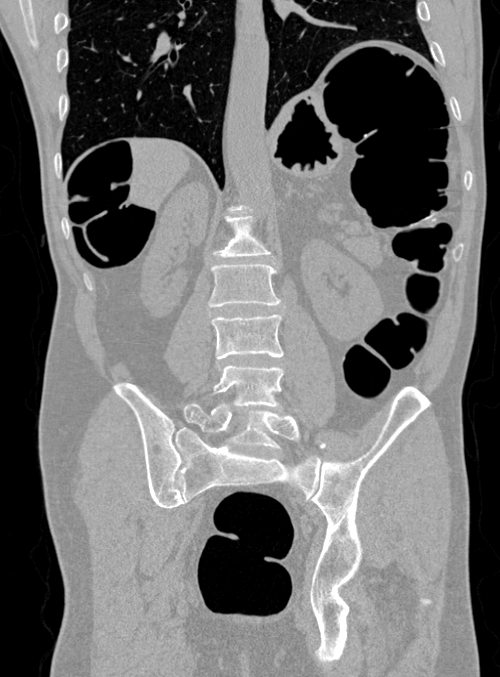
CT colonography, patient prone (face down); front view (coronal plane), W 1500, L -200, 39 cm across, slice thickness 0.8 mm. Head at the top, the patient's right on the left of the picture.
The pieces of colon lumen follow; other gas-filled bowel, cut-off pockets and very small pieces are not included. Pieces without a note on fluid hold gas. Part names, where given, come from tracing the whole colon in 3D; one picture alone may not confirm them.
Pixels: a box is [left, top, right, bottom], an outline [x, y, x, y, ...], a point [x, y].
The open lumen of the colon shows in 7 places.
Loop of colon, on the patient's right, at outline [122, 140, 129, 146, 131, 171, 127, 179, 111, 181, 109, 190, 128, 185, 127, 196, 117, 208, 144, 208, 154, 212, 154, 220, 134, 257, 122, 264, 101, 267, 81, 255, 73, 227, 81, 229, 90, 251, 108, 262, 109, 258, 91, 244, 87, 234, 87, 225, 108, 210, 79, 223, 73, 221, 69, 205, 90, 199, 80, 194, 69, 198, 68, 183, 87, 156, 99, 147]: 3.9 cm wide. Loop of colon, near the midline, at [198, 493, 293, 615]: 5.4 cm wide. Loop of colon, on the patient's left, at [324, 47, 448, 227]: 6.2 cm wide. Loop of colon, on the patient's left, at [344, 345, 389, 396]: 3.1 cm wide. Loop of colon, on the patient's left, at outline [401, 313, 412, 314, 425, 322, 425, 340, 418, 350, 413, 346, 408, 349, 412, 358, 405, 366, 393, 368, 383, 355, 366, 342, 365, 337, 383, 320, 388, 319, 398, 326, 400, 323, 397, 316]: 2.6 cm wide. Loop of colon, on the patient's left, at outline [440, 223, 446, 223, 450, 227, 451, 236, 446, 243, 438, 245, 440, 249, 445, 249, 441, 257, 442, 266, 438, 270, 431, 271, 420, 268, 418, 267, 418, 258, 409, 260, 394, 252, 392, 243, 400, 232, 419, 228, 434, 228]: 2.4 cm wide. Loop of colon, on the patient's left, at [406, 273, 438, 312]: 2.4 cm wide.